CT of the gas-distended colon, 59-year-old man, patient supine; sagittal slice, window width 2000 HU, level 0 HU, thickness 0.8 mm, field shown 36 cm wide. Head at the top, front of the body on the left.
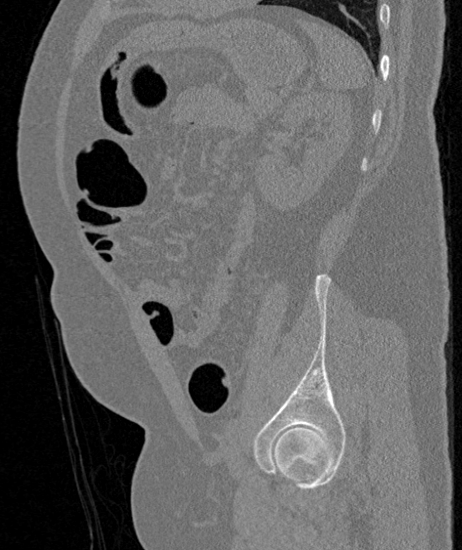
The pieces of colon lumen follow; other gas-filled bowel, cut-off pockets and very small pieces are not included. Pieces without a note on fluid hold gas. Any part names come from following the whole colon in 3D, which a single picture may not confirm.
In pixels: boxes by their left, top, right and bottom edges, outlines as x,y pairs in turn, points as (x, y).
The plane lies 8 cm left of the midline. 3 separate pieces of colon lumen.
Transverse colon at (l=77, t=139, r=145, b=206): 3.9 cm wide. Transverse colon at (l=133, t=67, r=165, b=106): 2.4 cm wide. Sigmoid colon at (l=189, t=364, r=227, b=412): 2.6 cm wide.